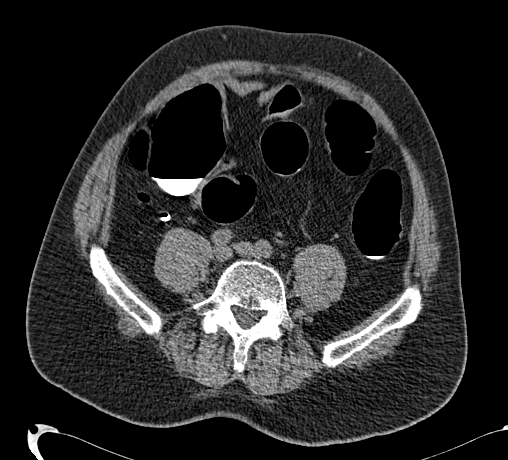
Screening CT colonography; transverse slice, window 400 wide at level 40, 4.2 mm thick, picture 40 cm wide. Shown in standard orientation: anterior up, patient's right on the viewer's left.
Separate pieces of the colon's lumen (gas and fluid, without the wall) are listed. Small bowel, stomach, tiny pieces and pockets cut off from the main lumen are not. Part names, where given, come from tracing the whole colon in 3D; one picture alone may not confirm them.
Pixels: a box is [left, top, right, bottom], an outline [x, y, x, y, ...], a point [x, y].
Position: supine, as the fluid layers on the back side.
Height: about 1 cm below the iliac crests. Colon lumen: 6 pieces.
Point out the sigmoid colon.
Near the midline, [203, 178, 253, 221], 3.1 cm wide, no fluid; on the patient's left, [262, 123, 306, 173], 3.4 cm wide, filled with gas; on the patient's left, [326, 103, 374, 172], 3.3 cm wide, gas-filled, no fluid.
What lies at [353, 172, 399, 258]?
Junction of the sigmoid and descending colon, 3.4 cm wide, gas-filled, no fluid.
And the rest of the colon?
Ascending colon, on the patient's right, [131, 137, 144, 165], 1.0 cm wide, gas-filled, no fluid.
Cecum near the ascending colon, on the patient's right, [150, 85, 223, 195], 4.4 cm wide, 10% of it is fluid, tagged bright, near 1210 HU, up to 15 mm deep, fluid at [154, 177, 201, 195].
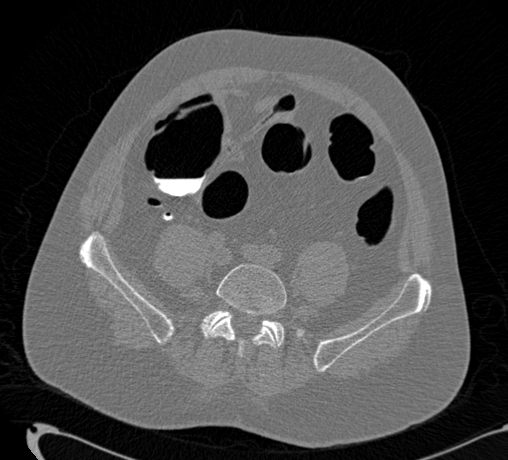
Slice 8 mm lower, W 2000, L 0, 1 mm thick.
6 separate pieces of colon lumen.
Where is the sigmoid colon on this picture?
Near the midline, [203, 171, 247, 217], 3.0 cm wide, gas only; on the patient's left, [262, 124, 310, 171], 3.1 cm wide, filled with gas; on the patient's left, [329, 114, 374, 179], 3.0 cm wide, filled with gas.
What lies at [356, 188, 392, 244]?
Junction of the sigmoid and descending colon, 2.5 cm wide, filled with gas.
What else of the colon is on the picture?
Cecum, on the patient's right, [145, 105, 222, 195], 4.5 cm wide, 15% of it is fluid, tagged bright, near 1180 HU, up to 16 mm deep, fluid at [154, 175, 203, 195].
Cecum, on the patient's right, [180, 95, 210, 107], 0.5 cm wide, filled with gas.
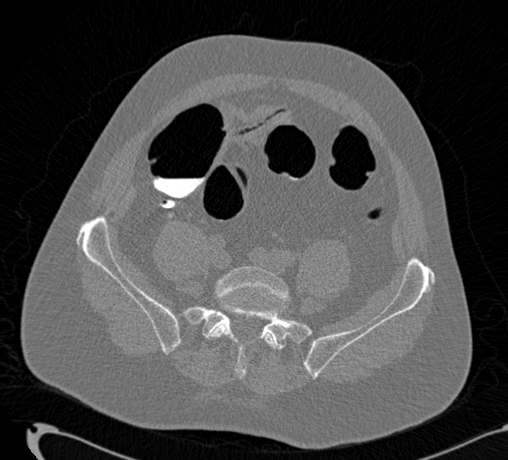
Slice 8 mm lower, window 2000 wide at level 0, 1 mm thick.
Colon lumen: 4 pieces.
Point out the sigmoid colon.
Near the midline, [204, 166, 242, 219], 2.9 cm wide, no fluid; on the patient's left, [265, 126, 314, 177], 3.4 cm wide, no fluid; on the patient's left, [330, 126, 374, 189], 2.8 cm wide, gas-filled, no fluid.
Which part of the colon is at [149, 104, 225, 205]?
Cecum, 4.5 cm wide, fluid fills about 15%, tagged (1120 HU), up to 24 mm deep, fluid at [155, 175, 203, 205].